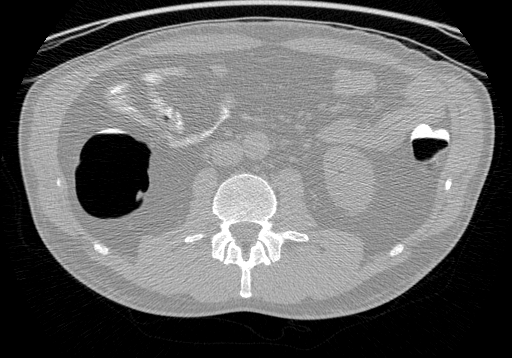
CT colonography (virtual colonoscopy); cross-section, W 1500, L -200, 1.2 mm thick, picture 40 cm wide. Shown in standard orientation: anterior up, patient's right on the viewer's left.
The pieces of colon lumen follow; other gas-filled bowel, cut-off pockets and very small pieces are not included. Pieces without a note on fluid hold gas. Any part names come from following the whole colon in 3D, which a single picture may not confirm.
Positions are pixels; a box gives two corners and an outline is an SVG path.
The fluid lies against the front wall of the bowel, so the patient is prone.
Height: about 5 cm above the top of the iliac crests. The open lumen of the colon shows in 2 places.
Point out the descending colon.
On the patient's left, x1=411 y1=123 x2=448 y2=159, 2.1 cm wide, 50% of it is fluid, tagged bright, near 680 HU, up to 15 mm deep, fluid at x1=411 y1=123 x2=448 y2=141.
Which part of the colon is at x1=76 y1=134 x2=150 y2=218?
Ascending colon, 5.2 cm wide, gas-filled; some tagged residue lies along the wall.